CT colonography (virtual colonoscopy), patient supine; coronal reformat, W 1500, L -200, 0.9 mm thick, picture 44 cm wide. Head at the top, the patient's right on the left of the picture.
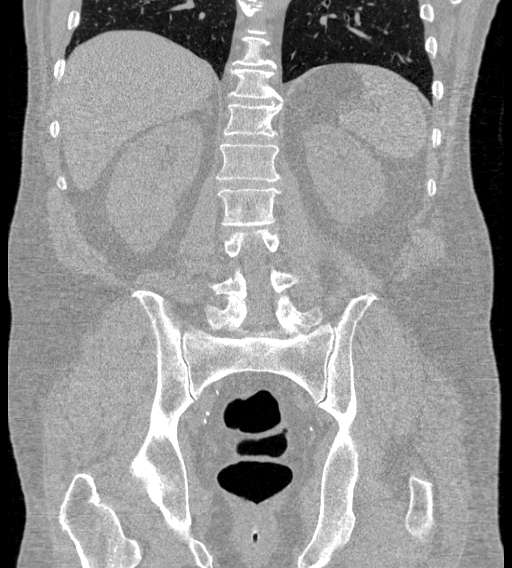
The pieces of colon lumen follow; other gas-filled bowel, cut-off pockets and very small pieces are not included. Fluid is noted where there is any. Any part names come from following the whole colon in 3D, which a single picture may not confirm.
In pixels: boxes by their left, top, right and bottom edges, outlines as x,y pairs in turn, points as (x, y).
3 separate pieces of colon lumen.
1. Rectum, near the midline: (l=218, t=462, r=291, b=503); 3.2 cm wide.
2. Loop of colon, near the midline: (l=224, t=391, r=279, b=432); 3.1 cm wide.
3. Loop of colon, near the midline: (l=238, t=434, r=286, b=455); 1.7 cm wide.